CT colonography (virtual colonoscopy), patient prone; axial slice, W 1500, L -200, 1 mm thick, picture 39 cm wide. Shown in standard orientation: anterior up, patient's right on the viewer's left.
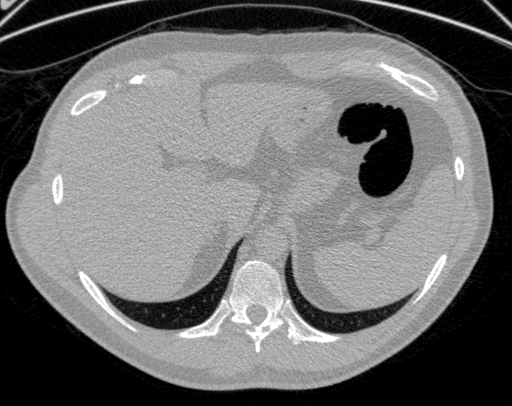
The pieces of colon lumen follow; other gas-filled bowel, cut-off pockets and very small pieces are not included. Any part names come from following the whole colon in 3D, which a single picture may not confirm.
Positions are pixels; a box gives two corners and an outline is an SVG path.
Height: about 23 cm above the top of the iliac crests. Colon lumen: one piece.
Left colic (splenic) flexure, on the patient's left, at outline M359 104L399 108L406 120L412 148L409 168L396 188L383 195L367 193L359 175L361 164L367 161L366 154L372 145L387 136V130L381 128L368 141L350 142L338 128L343 113Z: 3.3 cm wide, gas only.